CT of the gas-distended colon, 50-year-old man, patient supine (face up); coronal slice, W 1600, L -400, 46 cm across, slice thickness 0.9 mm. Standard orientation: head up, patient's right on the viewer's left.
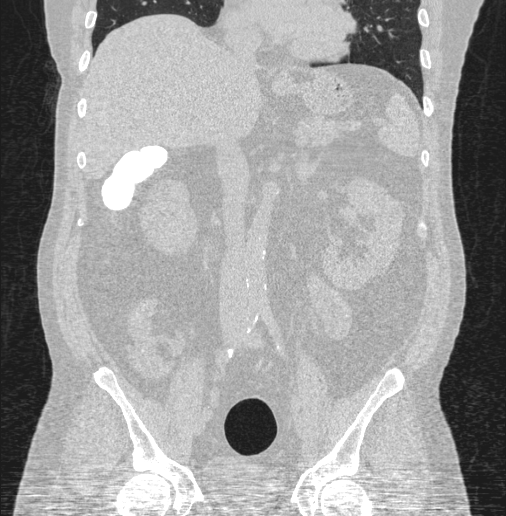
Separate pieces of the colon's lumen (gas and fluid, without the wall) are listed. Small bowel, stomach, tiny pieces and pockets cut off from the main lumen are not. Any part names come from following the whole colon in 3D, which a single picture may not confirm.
Pixels: a box is [left, top, right, bottom], an outline [x, y, x, y, ...], a point [x, y].
2 separate pieces of colon lumen.
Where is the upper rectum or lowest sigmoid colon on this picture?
Near the midline, [225, 399, 276, 454], 4.6 cm wide, gas only.
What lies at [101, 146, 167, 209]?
Right colic (hepatic) flexure running into the ascending colon, 2.9 cm wide, filled with fluid, tagged bright, near 1190 HU.